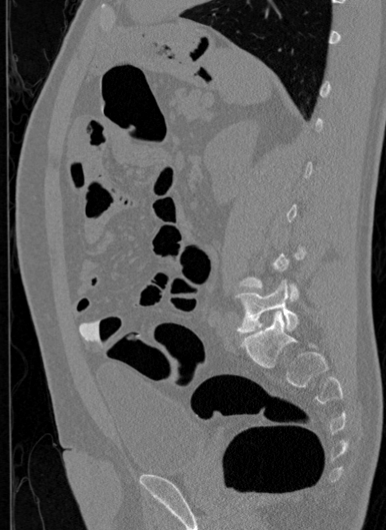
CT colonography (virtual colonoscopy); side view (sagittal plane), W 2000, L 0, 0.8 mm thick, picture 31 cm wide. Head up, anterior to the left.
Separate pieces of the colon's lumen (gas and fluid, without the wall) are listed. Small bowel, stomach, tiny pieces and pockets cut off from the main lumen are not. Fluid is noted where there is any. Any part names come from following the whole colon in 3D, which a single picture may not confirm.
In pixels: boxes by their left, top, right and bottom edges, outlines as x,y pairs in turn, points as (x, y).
The fluid lies against the anterior wall of the bowel, so the patient is prone.
The plane lies 4 cm left of the midline. 6 separate pieces of colon lumen.
1. Sigmoid colon: outline (109,317,118,318,120,324,112,333,106,338,100,339,99,342,89,342,85,339,78,329,79,326,83,323,92,323,97,320,102,320); 1.6 cm wide; about 55% fluid, contrast-tagged, about 530 HU, up to 19 mm deep, fluid at (l=78, t=320, r=101, b=342).
2. Transverse colon: (l=102, t=65, r=165, b=140); 3.8 cm wide.
3. Sigmoid colon: outline (123,337,127,340,140,340,144,344,157,349,168,363,168,374,159,379,154,379,125,361,109,356,108,351); 2.2 cm wide.
4. Sigmoid colon: outline (164,323,173,323,187,328,202,344,203,359,195,363,191,377,186,383,179,382,182,377,179,360,155,337,156,328); 2.4 cm wide.
5. Rectum near the sigmoid colon: outline (220,375,239,376,256,383,271,397,297,407,305,414,305,418,273,420,265,415,264,405,255,413,223,414,214,409,209,417,201,417,191,405,192,396,203,382); 3.1 cm wide.
6. Rectum: (l=223, t=426, r=323, b=492); 5.3 cm wide.